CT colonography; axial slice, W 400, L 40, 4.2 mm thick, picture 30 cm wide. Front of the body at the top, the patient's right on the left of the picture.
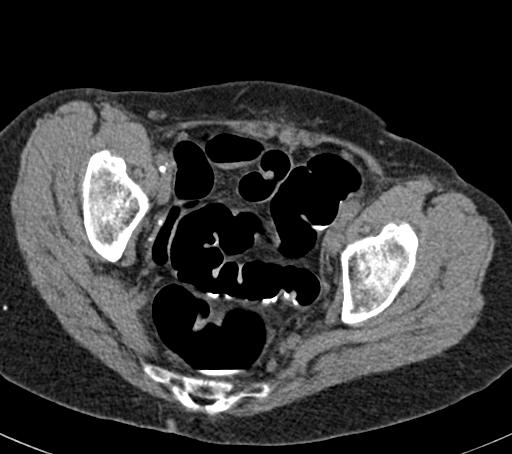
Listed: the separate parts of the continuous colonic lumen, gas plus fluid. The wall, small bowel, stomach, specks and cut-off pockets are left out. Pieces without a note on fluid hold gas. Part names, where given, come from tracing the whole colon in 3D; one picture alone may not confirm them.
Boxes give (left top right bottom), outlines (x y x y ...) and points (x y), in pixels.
The fluid lies against the back wall of the bowel, so the patient is supine.
The slice lies about 9 cm below the top of the iliac crests. The open lumen of the colon shows in 3 places.
1. Rectum near the sigmoid colon: outline (170 286 181 288 193 299 195 311 187 334 189 340 211 326 223 329 228 321 238 317 252 318 257 323 261 341 256 354 242 370 225 374 201 372 166 343 155 320 154 304 159 293); 2.7 cm wide; about 5% fluid, tagged (370 HU), up to 5 mm deep, fluid at (198 367 243 374).
2. Sigmoid colon, near the midline: outline (211 205 222 207 235 219 248 217 254 225 251 240 230 251 222 246 216 229 210 232 213 241 205 240 201 249 214 249 221 255 219 263 210 268 211 280 217 280 227 264 236 266 234 279 239 288 244 284 243 269 247 264 293 268 315 278 315 296 300 302 293 285 288 290 280 285 271 296 245 296 236 290 211 290 182 279 172 260 180 225 187 216); 1.9 cm wide; gas, with bright residue at its wall.
3. Sigmoid colon, near the midline: outline (318 157 333 158 346 165 356 174 357 183 338 199 329 222 315 223 307 213 297 213 312 232 312 240 303 250 291 251 285 247 280 234 273 201 294 170 303 168 312 175 315 171 310 163); 2.5 cm wide.